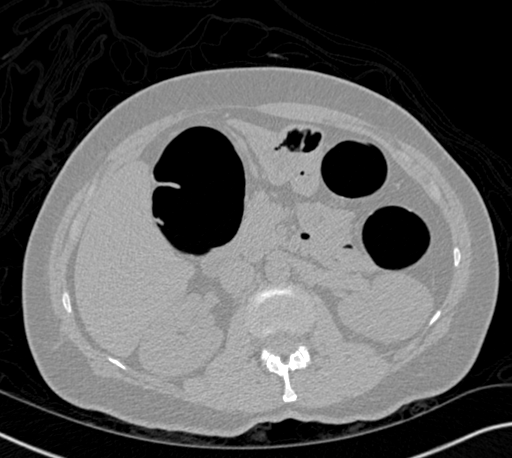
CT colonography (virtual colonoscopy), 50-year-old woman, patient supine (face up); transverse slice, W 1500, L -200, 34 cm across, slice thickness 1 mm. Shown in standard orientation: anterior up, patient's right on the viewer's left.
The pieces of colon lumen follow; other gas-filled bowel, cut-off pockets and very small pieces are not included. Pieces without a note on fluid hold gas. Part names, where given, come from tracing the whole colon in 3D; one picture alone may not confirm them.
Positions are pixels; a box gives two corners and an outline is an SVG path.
The slice lies about 9 cm above the top of the iliac crests. The open lumen of the colon shows in 3 places.
| Part | Side | Place | Width |
| --- | --- | --- | --- |
| right colic (hepatic) flexure | on the patient's right | x1=153 y1=127 x2=244 y2=254 | 4.7 cm |
| transverse colon | on the patient's left | x1=321 y1=141 x2=386 y2=197 | 3.6 cm |
| descending colon | on the patient's left | x1=363 y1=206 x2=429 y2=268 | 4.0 cm |
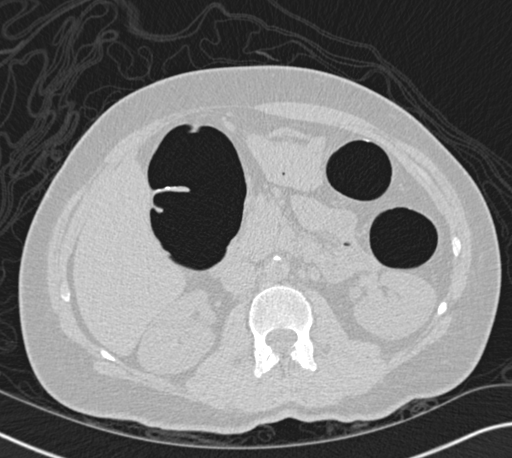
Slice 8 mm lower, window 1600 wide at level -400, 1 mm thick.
3 separate pieces of colon lumen.
| Part | Side | Place | Width |
| --- | --- | --- | --- |
| transverse colon running into the right colic (hepatic) flexure | on the patient's right | x1=148 y1=125 x2=245 y2=269 | 5.2 cm |
| transverse colon | on the patient's left | x1=327 y1=141 x2=390 y2=199 | 3.8 cm |
| descending colon | on the patient's left | x1=370 y1=208 x2=436 y2=267 | 4.0 cm |
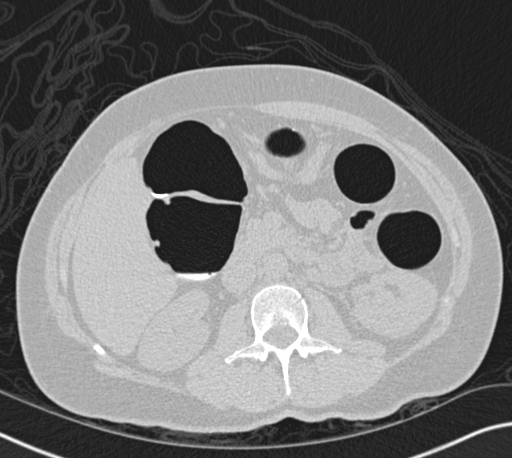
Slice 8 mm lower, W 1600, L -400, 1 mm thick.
Colon lumen: 4 pieces.
| Part | Side | Place | Width | Content |
| --- | --- | --- | --- | --- |
| stretch from the transverse colon to the ascending colon | on the patient's right | x1=143 y1=121 x2=246 y2=279 | 4.8 cm | under 5% fluid, tagged (460 HU), up to 6 mm deep, fluid at x1=152 y1=193 x2=168 y2=199 and x1=177 y1=271 x2=214 y2=279 |
| transverse colon | near the midline | x1=267 y1=129 x2=303 y2=155 | 1.7 cm | gas |
| transverse colon | on the patient's left | x1=334 y1=144 x2=394 y2=202 | 3.8 cm | gas |
| descending colon | on the patient's left | x1=378 y1=211 x2=440 y2=268 | 3.7 cm | gas |